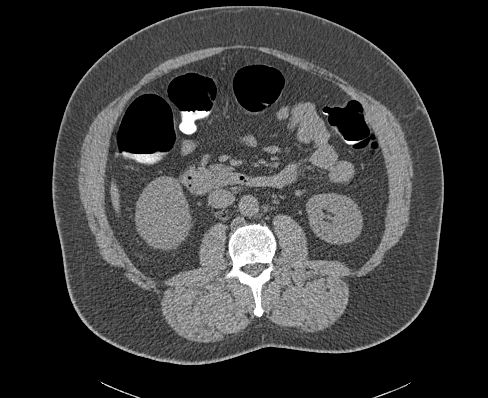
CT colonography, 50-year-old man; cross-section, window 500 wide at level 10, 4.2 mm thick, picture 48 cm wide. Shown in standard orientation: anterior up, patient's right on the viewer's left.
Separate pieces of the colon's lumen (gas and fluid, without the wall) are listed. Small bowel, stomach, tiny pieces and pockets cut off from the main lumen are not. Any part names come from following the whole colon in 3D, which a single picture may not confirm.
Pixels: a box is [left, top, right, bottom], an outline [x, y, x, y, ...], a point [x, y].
Position: supine, as the fluid layers on the back side.
The slice lies about 6 cm above the top of the iliac crests. The open lumen of the colon shows in 4 places.
Upper cecum or lowest ascending colon, on the patient's right, at [121, 95, 174, 162]: 5.0 cm wide, 10% of it is fluid, near 190 HU, up to 15 mm deep, fluid at [124, 148, 166, 162]. Transverse colon, on the patient's right, at outline [188, 74, 194, 74, 202, 78, 200, 80, 201, 86, 209, 107, 206, 115, 194, 120, 194, 130, 187, 134, 182, 131, 181, 110, 170, 98, 168, 90, 175, 79]: 3.1 cm wide, about 30% fluid, tagged bright, near 540 HU, up to 25 mm deep, fluid at [181, 109, 208, 134]. Transverse colon, near the midline, at [234, 66, 281, 110]: 3.1 cm wide, gas only. Descending colon, on the patient's left, at outline [351, 101, 355, 101, 360, 105, 360, 109, 353, 108, 351, 110, 353, 113, 362, 117, 364, 124, 368, 129, 367, 134, 358, 139, 345, 138, 344, 130, 340, 128, 337, 123, 332, 124, 329, 121, 330, 114, 323, 110, 326, 107, 330, 109, 338, 108, 343, 110]: 2.2 cm wide, gas-filled; some tagged residue lies along the wall.